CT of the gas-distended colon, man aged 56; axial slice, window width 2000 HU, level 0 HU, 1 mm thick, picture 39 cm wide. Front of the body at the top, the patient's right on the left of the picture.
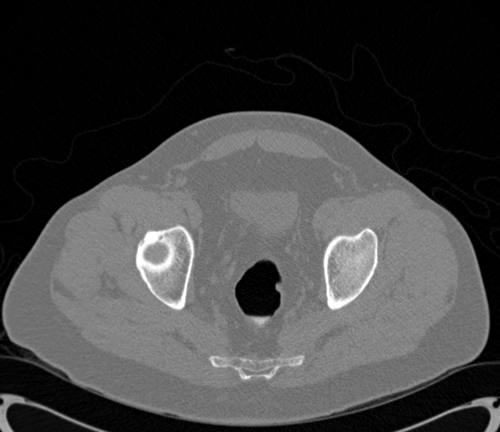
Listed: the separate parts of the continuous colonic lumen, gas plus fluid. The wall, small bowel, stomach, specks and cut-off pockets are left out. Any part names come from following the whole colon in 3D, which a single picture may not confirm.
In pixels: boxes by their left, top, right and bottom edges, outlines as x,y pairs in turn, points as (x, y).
The fluid lies against the posterior wall of the bowel, so the patient is supine.
Height: about 12 cm below the iliac crests. Colon lumen: one piece.
1. Rectum, near the midline: (l=236, t=261, r=279, b=325); 3.0 cm wide; 10% of it is fluid, contrast-tagged, about 290 HU, up to 9 mm deep, fluid at (l=247, t=314, r=271, b=325).